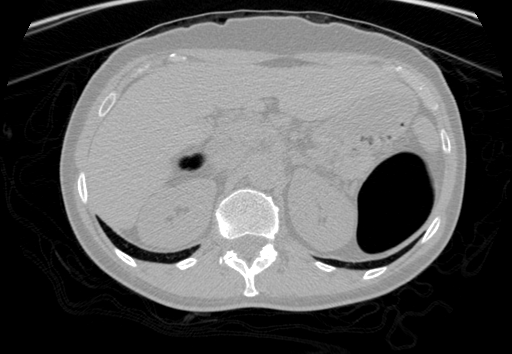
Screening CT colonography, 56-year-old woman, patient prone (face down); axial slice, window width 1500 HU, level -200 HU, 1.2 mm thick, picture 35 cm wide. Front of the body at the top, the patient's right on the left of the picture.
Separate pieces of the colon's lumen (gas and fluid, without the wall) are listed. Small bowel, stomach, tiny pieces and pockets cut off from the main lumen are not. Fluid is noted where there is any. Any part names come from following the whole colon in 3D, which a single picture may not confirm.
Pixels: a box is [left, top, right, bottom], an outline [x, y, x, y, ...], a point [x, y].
Height: about 12 cm above the top of the iliac crests. The open lumen of the colon shows in 2 places.
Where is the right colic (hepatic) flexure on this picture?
On the patient's right, [181, 156, 200, 168], 0.7 cm wide.
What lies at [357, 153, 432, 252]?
Splenic flexure, 4.8 cm wide.